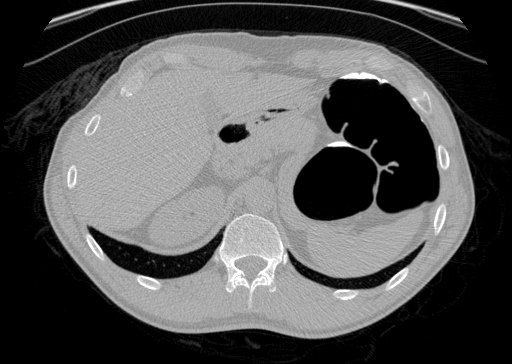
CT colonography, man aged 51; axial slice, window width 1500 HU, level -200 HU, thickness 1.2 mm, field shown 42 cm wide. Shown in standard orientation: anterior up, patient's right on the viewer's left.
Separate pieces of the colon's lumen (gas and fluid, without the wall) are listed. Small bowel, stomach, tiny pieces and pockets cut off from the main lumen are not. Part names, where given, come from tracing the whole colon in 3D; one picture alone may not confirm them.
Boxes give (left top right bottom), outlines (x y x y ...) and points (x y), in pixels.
The fluid lies against the anterior wall of the bowel, so the patient is prone (lying on the front).
The slice lies about 15 cm above the top of the iliac crests. The open lumen of the colon shows in 2 places.
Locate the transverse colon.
On the patient's left, outline (351 73 367 73 387 80 418 115 434 150 438 175 434 199 394 212 378 205 380 175 384 170 392 175 394 171 389 167 398 167 399 163 390 160 380 164 371 153 378 142 376 138 365 148 351 143 344 136 349 123 345 121 338 132 334 131 322 108 324 98 328 100 331 96 332 84), 4.7 cm wide, under 5% fluid, contrast-tagged, about 920 HU, fluid at (339 73 388 84).
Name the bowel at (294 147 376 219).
Descending colon, 5.6 cm wide, gas-filled; some tagged residue lies along the wall.
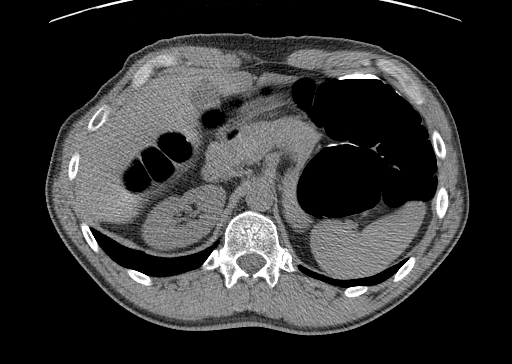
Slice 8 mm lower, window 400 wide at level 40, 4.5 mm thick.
Colon lumen: 5 pieces.
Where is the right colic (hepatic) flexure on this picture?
On the patient's right, (145 153 169 177), 1.6 cm wide, gas-filled, no fluid; on the patient's right, (164 139 185 156), 1.3 cm wide, gas-filled, no fluid.
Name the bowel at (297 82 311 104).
Transverse colon, 1.1 cm wide, no fluid.
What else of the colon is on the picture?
Descending colon, on the patient's left, (299 145 385 216), 5.6 cm wide, filled with gas.
Transverse colon near the left colic (splenic) flexure, on the patient's left, outline (354 74 376 76 419 116 416 125 427 134 424 141 430 145 435 164 428 178 435 179 429 196 389 202 385 197 389 181 399 181 391 171 403 171 378 149 382 143 377 140 368 145 350 140 354 129 351 125 345 138 337 139 327 133 325 122 316 121 313 109 317 92 322 88 323 99 330 82 335 80 340 86 342 81 338 78), 4.5 cm wide, a little fluid, tagged (820 HU), up to 7 mm deep, fluid at (338 74 378 82).
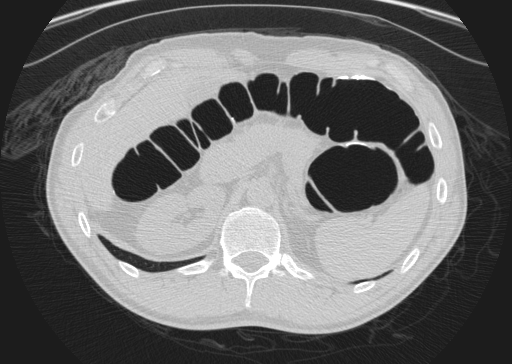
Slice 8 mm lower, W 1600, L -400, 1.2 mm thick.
Colon lumen: 10 pieces.
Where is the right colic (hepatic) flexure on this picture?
On the patient's right, outline (145 141 148 141 180 176 164 188 156 182 156 190 146 198 127 200 116 193 113 174 131 149 138 156 140 154 137 146), 3.5 cm wide, filled with gas; on the patient's right, outline (166 126 174 127 198 153 199 156 197 160 190 167 181 169 151 138 150 136 154 131), 1.9 cm wide, gas only; on the patient's right, (177 120 197 145), 0.8 cm wide, no fluid.
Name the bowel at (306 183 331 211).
Descending colon, 0.8 cm wide, gas only.
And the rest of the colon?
Transverse colon near the right colic (hepatic) flexure, on the patient's right, outline (209 100 214 100 220 106 231 124 229 132 214 139 204 131 201 125 192 116 192 112 197 106), 2.2 cm wide, no fluid.
Transverse colon near the right colic (hepatic) flexure, on the patient's right, (193 123 209 148), 0.6 cm wide, gas only.
Transverse colon, near the midline, (219 83 252 120), 2.1 cm wide, gas only.
Transverse colon, near the midline, (248 74 286 113), 2.1 cm wide, gas-filled, no fluid.
Transverse colon, on the patient's left, outline (301 73 317 77 316 96 322 80 331 78 332 88 340 76 354 75 368 76 394 92 418 120 400 145 418 132 423 135 415 150 427 147 430 153 433 168 428 178 412 182 394 149 382 141 359 139 355 128 352 138 336 141 329 136 329 126 321 134 310 129 300 113 293 116 290 82), 4.4 cm wide, under 5% fluid, tagged bright, near 740 HU, up to 5 mm deep, fluid at (348 75 369 80).
Descending colon, on the patient's left, (309 145 396 211), 5.1 cm wide, gas, with bright residue at its wall.